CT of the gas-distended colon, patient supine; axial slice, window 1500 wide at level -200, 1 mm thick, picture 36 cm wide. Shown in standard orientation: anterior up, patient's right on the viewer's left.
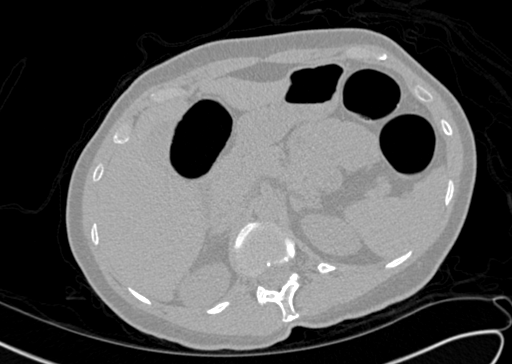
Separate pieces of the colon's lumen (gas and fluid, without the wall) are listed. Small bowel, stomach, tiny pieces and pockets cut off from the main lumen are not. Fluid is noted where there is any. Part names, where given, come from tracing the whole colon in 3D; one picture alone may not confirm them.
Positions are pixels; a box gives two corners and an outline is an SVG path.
The slice lies about 12 cm above the iliac crests. Colon lumen: 3 pieces.
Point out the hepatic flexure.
On the patient's right, x1=170 y1=100 x2=231 y2=177, 3.5 cm wide.
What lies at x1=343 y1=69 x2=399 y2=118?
Transverse colon near the splenic flexure, 3.2 cm wide.
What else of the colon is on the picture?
Descending colon near the splenic flexure, on the patient's left, x1=380 y1=115 x2=434 y2=173, 3.7 cm wide.